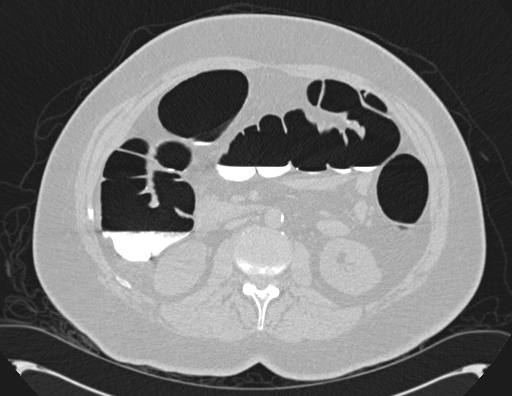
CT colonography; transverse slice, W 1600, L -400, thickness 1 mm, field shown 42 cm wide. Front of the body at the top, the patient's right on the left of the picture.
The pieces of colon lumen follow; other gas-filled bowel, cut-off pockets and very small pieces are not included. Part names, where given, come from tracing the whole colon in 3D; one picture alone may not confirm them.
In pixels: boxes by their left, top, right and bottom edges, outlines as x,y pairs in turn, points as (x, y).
Position: supine (lying on the back), as the fluid layers on the posterior side.
The slice lies about 8 cm above the top of the iliac crests. Colon lumen: 8 pieces.
Right colic (hepatic) flexure running into the ascending colon, on the patient's right, at (l=101, t=151, r=194, b=260): 4.4 cm wide, fluid fills about 25%, tagged bright, near 900 HU, up to 25 mm deep, fluid at (l=103, t=230, r=189, b=260). Ascending colon, on the patient's right, at (l=121, t=139, r=147, b=153): 1.1 cm wide, gas-filled, no fluid. Transverse colon running into the right colic (hepatic) flexure, on the patient's right, at (l=156, t=142, r=190, b=170): 2.1 cm wide, no fluid. Transverse colon, on the patient's right, at (l=158, t=70, r=247, b=140): 5.0 cm wide, gas, with bright residue at its wall. Transverse colon, on the patient's left, at outline (326,80,348,85,356,91,363,108,395,125,398,144,384,160,370,170,348,172,337,171,326,162,320,170,303,170,292,163,280,174,265,176,255,172,243,180,227,179,220,173,220,160,229,152,236,136,244,136,244,130,254,125,259,132,260,121,267,115,280,119,285,134,285,115,300,110,319,134,334,128,346,146,349,129,362,140,366,129,356,119,348,118,347,110,321,107): 3.9 cm wide, about 10% fluid, contrast-tagged, about 820 HU, up to 16 mm deep, fluid at (l=218, t=161, r=291, b=180) and (l=335, t=166, r=374, b=172). Transverse colon, on the patient's left, at (l=307, t=81, r=321, b=105): 1.0 cm wide, filled with gas. Transverse colon, on the patient's left, at (l=363, t=94, r=386, b=111): 0.8 cm wide, no fluid. Descending colon, on the patient's left, at (l=377, t=154, r=427, b=222): 4.1 cm wide, no fluid.